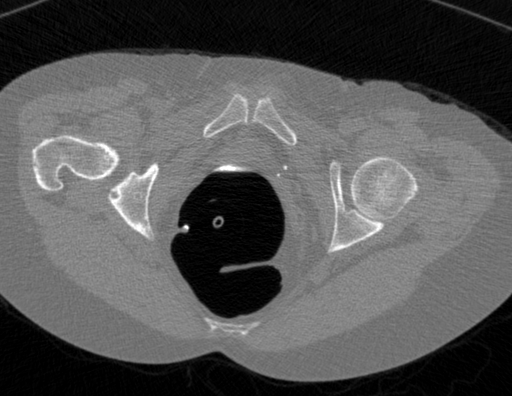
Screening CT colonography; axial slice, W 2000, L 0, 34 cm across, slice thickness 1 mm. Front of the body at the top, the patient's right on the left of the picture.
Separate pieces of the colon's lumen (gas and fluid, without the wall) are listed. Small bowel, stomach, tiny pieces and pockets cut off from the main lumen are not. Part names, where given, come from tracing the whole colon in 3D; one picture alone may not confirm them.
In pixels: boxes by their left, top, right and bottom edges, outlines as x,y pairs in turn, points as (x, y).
The fluid lies against the anterior wall of the bowel, so the patient is prone (face down).
The slice lies about 15 cm below the iliac crests. Colon lumen: one piece.
1. Colon, near the midline: (l=172, t=164, r=283, b=317); 6.1 cm wide; under 5% fluid, tagged (540 HU), up to 7 mm deep, fluid at (l=214, t=164, r=255, b=173).